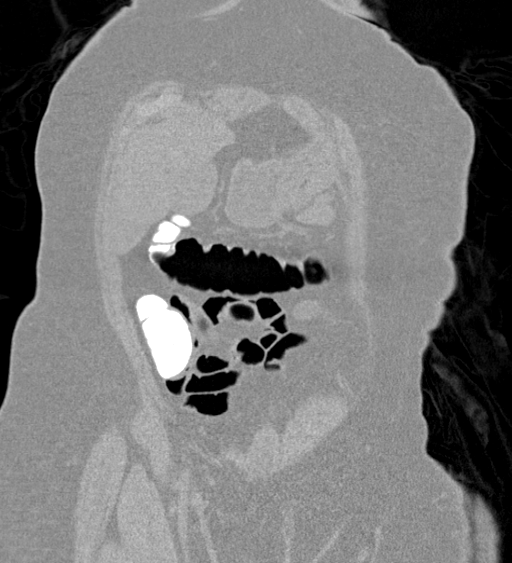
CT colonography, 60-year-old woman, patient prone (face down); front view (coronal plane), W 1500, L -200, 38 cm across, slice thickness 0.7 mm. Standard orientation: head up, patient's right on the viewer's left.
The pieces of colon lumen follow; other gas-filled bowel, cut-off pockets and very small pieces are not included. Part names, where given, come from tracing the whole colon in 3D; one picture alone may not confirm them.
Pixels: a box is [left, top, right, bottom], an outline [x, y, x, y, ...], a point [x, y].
Colon lumen: 3 pieces.
1. Cecum, on the patient's right: outline [150, 294, 165, 301, 180, 317, 188, 335, 188, 360, 181, 371, 169, 378, 164, 378, 158, 372, 137, 314, 137, 300]; 3.0 cm wide; fluid-filled, almost no gas, contrast-tagged, about 750 HU.
2. Transverse colon, across the midline: outline [174, 216, 189, 222, 180, 226, 178, 242, 193, 238, 201, 247, 221, 245, 239, 248, 247, 256, 253, 251, 257, 258, 271, 257, 283, 271, 287, 265, 296, 267, 302, 285, 241, 293, 179, 282, 151, 259, 149, 249, 158, 226, 171, 222]; 3.2 cm wide; fluid fills about 15%, contrast-tagged, about 790 HU, fluid at [149, 216, 189, 264].
3. Transverse colon, on the patient's left: [305, 263, 323, 282]; 1.3 cm wide; filled with gas.